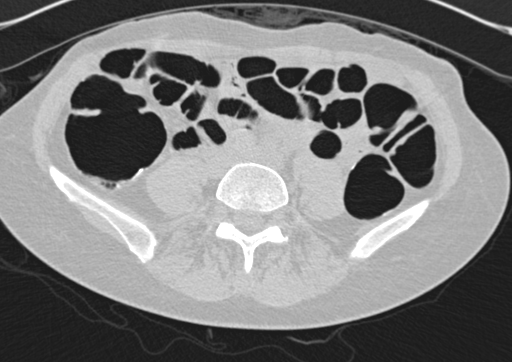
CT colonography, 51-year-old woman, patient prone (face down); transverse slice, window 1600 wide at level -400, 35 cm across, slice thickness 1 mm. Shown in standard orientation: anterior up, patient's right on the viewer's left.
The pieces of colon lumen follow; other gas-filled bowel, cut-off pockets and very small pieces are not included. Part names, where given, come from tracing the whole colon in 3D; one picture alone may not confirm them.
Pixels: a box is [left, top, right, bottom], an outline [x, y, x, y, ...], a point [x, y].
The slice lies about 1 cm below the iliac crests. 6 separate pieces of colon lumen.
1. Cecum near the ascending colon, on the patient's right: [66, 76, 165, 180]; 4.6 cm wide; gas-filled, no fluid.
2. Sigmoid-descending junction, on the patient's left: [344, 155, 403, 218]; 3.3 cm wide; filled with gas.
3. Transverse colon, on the patient's left: [364, 84, 415, 128]; 2.6 cm wide; filled with gas.
4. Transverse colon, on the patient's left: [370, 132, 388, 145]; 0.7 cm wide; gas-filled, no fluid.
5. Transverse colon, on the patient's left: [383, 115, 425, 150]; 0.6 cm wide; no fluid.
6. Transverse colon, on the patient's left: [391, 125, 434, 186]; 2.5 cm wide; gas only.
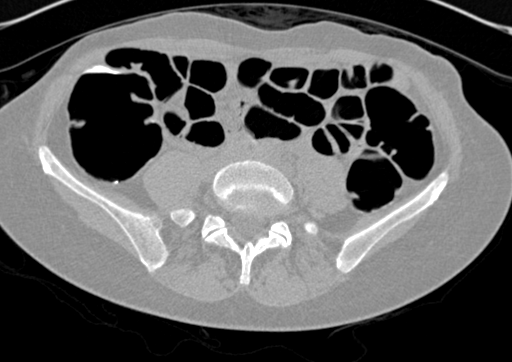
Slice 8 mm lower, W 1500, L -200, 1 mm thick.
The open lumen of the colon shows in 3 places.
1. Cecum near the ascending colon, on the patient's right: [68, 67, 161, 180]; 4.8 cm wide; under 5% fluid, tagged bright, near 870 HU, up to 5 mm deep, fluid at [85, 67, 114, 74].
2. Sigmoid-descending junction, on the patient's left: [347, 159, 401, 210]; 2.8 cm wide; gas-filled, no fluid.
3. Transverse colon, on the patient's left: outline [377, 87, 393, 89, 413, 105, 415, 111, 407, 122, 420, 115, 428, 121, 424, 129, 430, 132, 433, 155, 432, 164, 423, 177, 415, 178, 403, 171, 393, 159, 398, 151, 396, 148, 387, 153, 382, 147, 383, 140, 376, 145, 367, 142, 366, 136, 372, 127, 365, 99, 369, 90]; 2.7 cm wide; filled with gas.
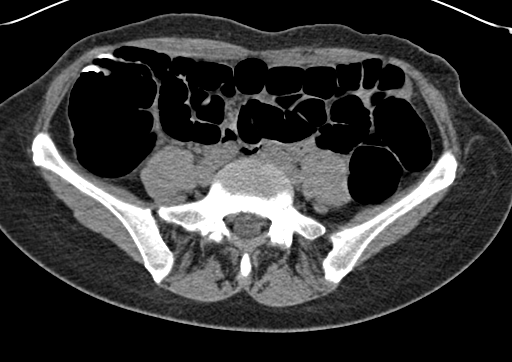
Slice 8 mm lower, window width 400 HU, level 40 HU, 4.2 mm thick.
The open lumen of the colon shows in 3 places.
1. Cecum near the ascending colon, on the patient's right: [70, 55, 155, 174]; 4.6 cm wide; under 5% fluid, tagged (600 HU), up to 5 mm deep, fluid at [100, 55, 112, 61] and [83, 68, 94, 73].
2. Sigmoid-descending junction, on the patient's left: [349, 148, 399, 201]; 2.3 cm wide; gas-filled, no fluid.
3. Transverse colon, on the patient's left: outline [387, 99, 389, 99, 383, 105, 384, 108, 398, 100, 404, 101, 425, 131, 429, 157, 427, 163, 418, 169, 407, 167, 379, 132, 375, 109]; 2.7 cm wide; no fluid.